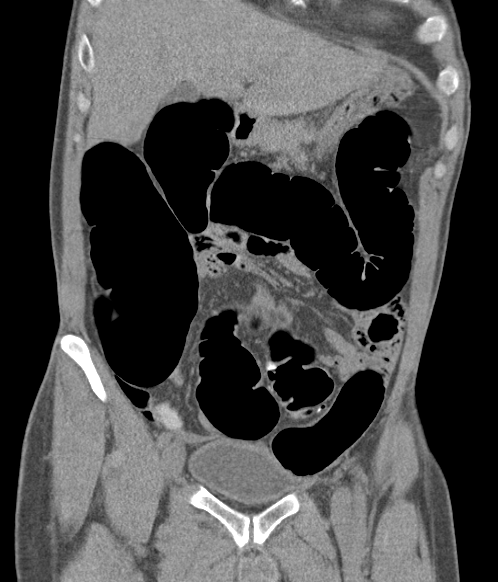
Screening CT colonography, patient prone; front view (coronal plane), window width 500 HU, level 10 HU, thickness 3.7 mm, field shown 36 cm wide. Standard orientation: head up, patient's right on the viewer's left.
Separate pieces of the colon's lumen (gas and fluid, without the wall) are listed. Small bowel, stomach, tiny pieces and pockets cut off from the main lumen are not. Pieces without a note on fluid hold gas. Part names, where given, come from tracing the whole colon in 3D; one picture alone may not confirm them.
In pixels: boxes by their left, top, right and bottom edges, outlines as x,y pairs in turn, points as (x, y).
Colon lumen: 7 pieces.
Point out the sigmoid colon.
Near the midline, outline (224,316,232,318,232,337,257,367,259,376,250,389,264,389,276,404,275,423,257,437,235,436,219,429,202,409,197,396,203,379,201,363,207,357,202,354,201,343,212,339,209,335,203,337,203,333,211,320), 3.9 cm wide; on the patient's left, outline (280,338,306,351,308,360,299,364,303,372,319,369,331,381,332,387,324,398,314,403,304,403,289,408,295,401,295,395,292,392,283,398,274,386,278,379,269,375,269,372,275,375,278,367,298,357,290,352,279,357,275,356,275,342), 2.3 cm wide; on the patient's left, outline (364,373,379,378,382,398,359,435,330,462,312,472,297,474,284,465,274,451,275,438,288,430,314,429,331,411,345,385), 3.1 cm wide.
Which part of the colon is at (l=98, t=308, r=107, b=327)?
Cecum, 0.6 cm wide.
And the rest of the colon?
Ascending colon near the cecum, on the patient's right, (l=82, t=145, r=196, b=385), 6.7 cm wide.
Transverse colon, on the patient's right, outline (205,102,224,105,231,123,227,129,213,127,225,136,227,154,218,167,209,169,213,175,204,191,206,223,202,229,193,231,183,224,170,204,146,159,145,142,157,115,167,107), 5.3 cm wide.
Transverse colon, on the patient's left, outline (383,113,404,124,408,151,394,169,378,163,371,170,397,174,384,189,403,193,412,210,412,239,404,280,382,303,342,303,317,276,321,267,313,269,298,257,290,237,211,217,215,185,238,164,257,164,289,183,310,180,330,195,329,208,337,206,353,232,355,247,348,253,362,260,359,281,365,282,368,264,381,270,371,259,383,262,386,256,366,249,341,192,337,159,345,135,353,129,363,133,360,125), 4.5 cm wide.